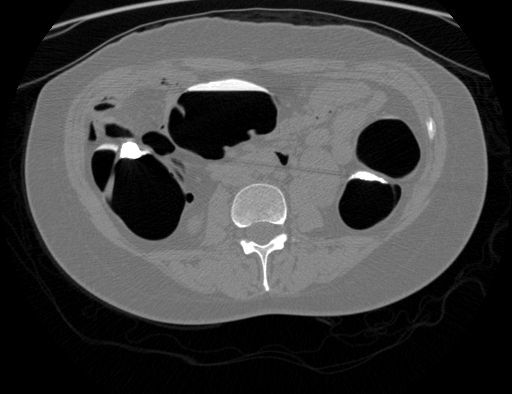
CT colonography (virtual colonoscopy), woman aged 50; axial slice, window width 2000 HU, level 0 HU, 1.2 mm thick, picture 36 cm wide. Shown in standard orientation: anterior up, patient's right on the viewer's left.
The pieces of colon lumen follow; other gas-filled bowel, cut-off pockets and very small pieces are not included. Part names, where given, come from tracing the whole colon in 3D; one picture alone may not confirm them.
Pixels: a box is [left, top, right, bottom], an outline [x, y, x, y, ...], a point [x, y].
Position: prone, as the fluid layers on the front side.
Level: about 6 cm above the iliac crests. 5 separate pieces of colon lumen.
| Part | Side | Place | Width | Content |
| --- | --- | --- | --- | --- |
| ascending colon near the right colic (hepatic) flexure | on the patient's right | outline [104, 144, 112, 144, 115, 145, 116, 148, 114, 150, 114, 157, 110, 173, 102, 190, 97, 184, 93, 174, 92, 158, 96, 149] | 1.5 cm | fluid fills about 15%, contrast-tagged, about 660 HU, up to 6 mm deep, fluid at [96, 144, 116, 152] |
| ascending colon near the cecum | on the patient's right | outline [130, 141, 172, 175, 185, 197, 192, 196, 190, 201, 184, 199, 177, 224, 162, 238, 150, 239, 137, 234, 111, 206, 114, 168, 121, 159, 122, 144] | 4.6 cm | fluid fills about 5%, contrast-tagged, about 3070 HU, up to 14 mm deep, fluid at [120, 141, 146, 160] |
| transverse colon | on the patient's right | [169, 79, 276, 158] | 4.6 cm | fluid fills about 15%, tagged bright, near 920 HU, up to 11 mm deep, fluid at [185, 79, 268, 94] |
| descending colon | on the patient's left | [339, 171, 400, 228] | 3.4 cm | about 10% fluid, tagged (1430 HU), up to 10 mm deep, fluid at [350, 171, 387, 184] |
| transverse colon | on the patient's left | [357, 120, 419, 177] | 3.7 cm | filled with gas |